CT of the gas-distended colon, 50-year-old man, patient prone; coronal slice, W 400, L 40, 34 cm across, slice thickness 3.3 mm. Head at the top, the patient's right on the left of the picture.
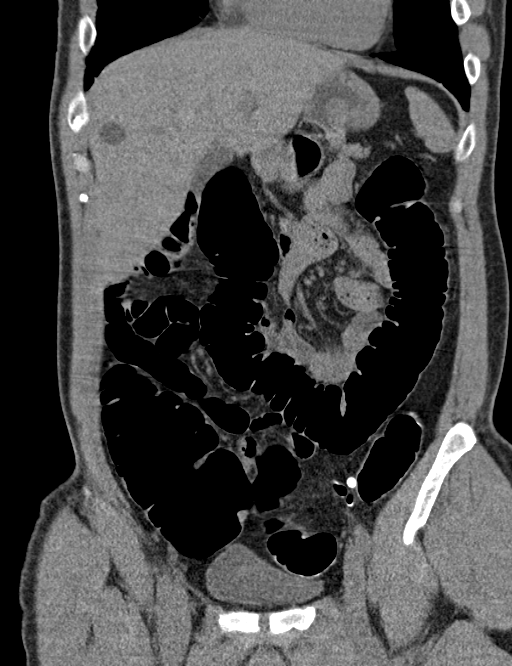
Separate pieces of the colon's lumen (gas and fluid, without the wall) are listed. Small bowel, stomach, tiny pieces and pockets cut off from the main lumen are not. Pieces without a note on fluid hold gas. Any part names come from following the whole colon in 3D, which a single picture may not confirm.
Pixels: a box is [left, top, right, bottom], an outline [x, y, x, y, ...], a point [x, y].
5 separate pieces of colon lumen.
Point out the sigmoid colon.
Near the midline, outline [272, 450, 287, 452, 298, 475, 290, 488, 273, 497, 274, 506, 263, 507, 259, 501, 255, 482, 260, 477, 259, 465], 2.4 cm wide; on the patient's left, [269, 531, 335, 573], 2.1 cm wide.
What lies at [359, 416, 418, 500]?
Junction of the sigmoid and descending colon, 2.5 cm wide.
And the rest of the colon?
Cecum near the ascending colon, on the patient's right, outline [117, 366, 126, 366, 128, 378, 152, 386, 155, 399, 175, 396, 175, 411, 194, 408, 201, 423, 193, 435, 205, 427, 215, 434, 215, 445, 188, 465, 187, 474, 198, 472, 218, 451, 239, 464, 248, 505, 234, 513, 237, 533, 214, 550, 196, 556, 177, 547, 150, 516, 158, 501, 136, 500, 126, 475, 119, 473, 109, 442, 123, 433, 106, 434, 114, 428, 105, 428, 103, 411, 132, 391, 103, 401, 108, 388, 100, 389], 5.0 cm wide, almost all gas.
Transverse colon, across the midline, outline [396, 158, 418, 171, 421, 190, 385, 209, 420, 204, 441, 233, 437, 247, 446, 275, 438, 292, 443, 297, 438, 337, 411, 387, 372, 432, 350, 451, 333, 451, 306, 433, 308, 422, 302, 429, 294, 426, 299, 410, 288, 422, 293, 393, 277, 409, 272, 401, 279, 390, 268, 398, 265, 390, 253, 389, 258, 376, 235, 387, 207, 348, 213, 343, 201, 341, 202, 309, 217, 307, 210, 299, 223, 281, 232, 280, 217, 270, 226, 268, 222, 263, 212, 262, 221, 253, 207, 254, 199, 242, 202, 203, 211, 182, 225, 171, 237, 171, 247, 182, 277, 250, 270, 274, 252, 281, 264, 287, 262, 297, 249, 298, 261, 313, 255, 322, 244, 322, 252, 328, 243, 336, 258, 333, 263, 343, 249, 358, 287, 357, 302, 368, 313, 390, 321, 386, 324, 393, 333, 386, 344, 418, 345, 386, 352, 373, 364, 375, 357, 357, 366, 348, 379, 348, 371, 334, 385, 322, 401, 326, 387, 313, 389, 306, 396, 308, 391, 299, 403, 299, 389, 264, 394, 259, 389, 252, 398, 245, 383, 237, 377, 225, 381, 214, 369, 219, 357, 206, 375, 171], 4.0 cm wide.